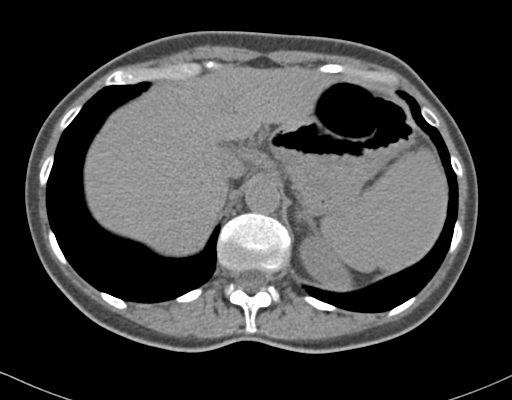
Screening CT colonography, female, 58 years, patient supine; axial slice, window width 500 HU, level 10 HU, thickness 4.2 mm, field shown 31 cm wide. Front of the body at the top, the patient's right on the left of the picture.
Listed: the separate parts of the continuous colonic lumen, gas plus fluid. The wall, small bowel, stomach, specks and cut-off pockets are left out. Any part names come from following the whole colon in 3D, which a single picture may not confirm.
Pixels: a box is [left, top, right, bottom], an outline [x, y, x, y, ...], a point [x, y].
The slice lies about 14 cm above the top of the iliac crests. One piece of colon lumen.
1. Colon, on the patient's left: [320, 85, 376, 134]; 2.9 cm wide; gas only.
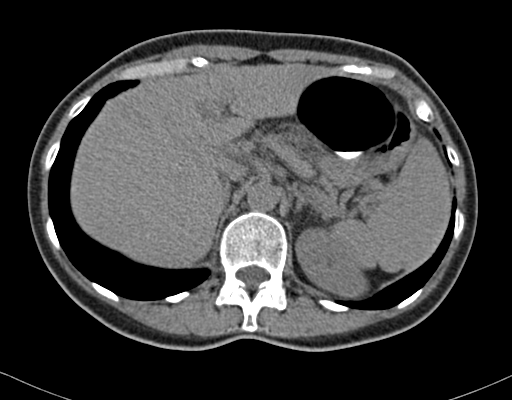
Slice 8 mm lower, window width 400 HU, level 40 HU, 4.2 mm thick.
Colon lumen: one piece.
1. Colon, on the patient's left: [300, 79, 390, 155]; 4.2 cm wide; a little fluid, tagged bright, near 640 HU, up to 4 mm deep, fluid at [338, 149, 359, 155].
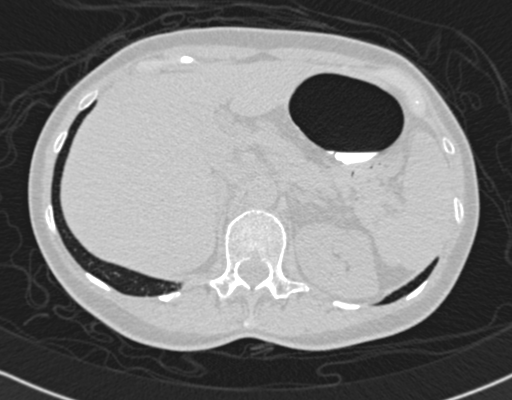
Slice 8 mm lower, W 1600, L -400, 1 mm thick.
The open lumen of the colon shows in one place.
1. Colon, on the patient's left: [289, 74, 402, 163]; 4.9 cm wide; about 5% fluid, contrast-tagged, about 1080 HU, up to 9 mm deep, fluid at [327, 150, 377, 163].